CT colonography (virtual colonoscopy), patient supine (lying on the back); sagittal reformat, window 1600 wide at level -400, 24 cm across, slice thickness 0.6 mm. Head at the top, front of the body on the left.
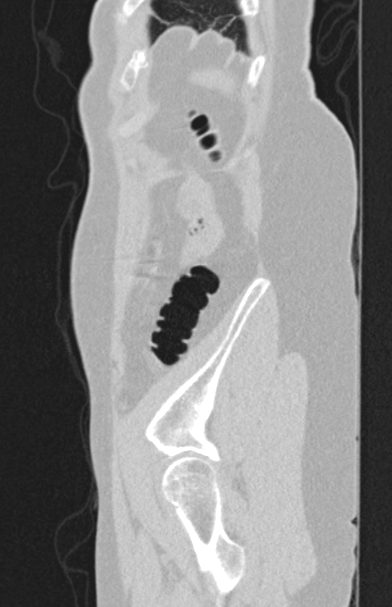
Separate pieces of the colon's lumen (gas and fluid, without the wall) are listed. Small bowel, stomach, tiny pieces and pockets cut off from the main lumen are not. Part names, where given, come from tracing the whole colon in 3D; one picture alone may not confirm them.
Boxes give (left top right bottom), outlines (x y x y ...) and points (x y), in pixels.
The plane lies 10 cm left of the midline. 2 separate pieces of colon lumen.
| Part | Place | Width | Content |
| --- | --- | --- | --- |
| sigmoid-descending junction | outline (195 266 211 271 217 278 218 285 215 291 205 293 207 301 198 310 189 337 180 339 186 346 185 350 177 353 173 363 167 364 152 349 158 347 152 340 153 333 162 329 157 323 165 319 160 312 165 305 171 303 174 284 184 275 194 277 191 269) | 2.1 cm | filled with gas |
| descending colon running into the splenic flexure | (192 115 207 133) | 0.7 cm | filled with gas |